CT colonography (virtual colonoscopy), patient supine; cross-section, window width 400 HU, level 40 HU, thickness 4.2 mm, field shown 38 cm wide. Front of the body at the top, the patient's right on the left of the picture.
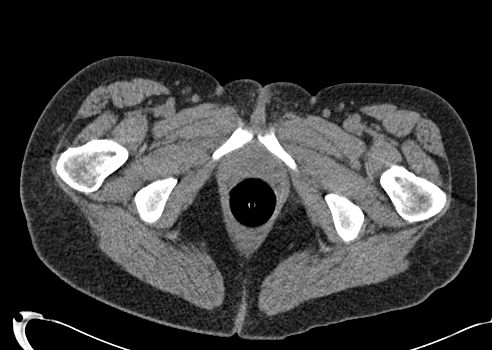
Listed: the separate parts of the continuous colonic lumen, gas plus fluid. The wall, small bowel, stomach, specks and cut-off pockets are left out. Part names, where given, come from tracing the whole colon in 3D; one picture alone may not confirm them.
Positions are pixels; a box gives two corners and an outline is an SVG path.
Level: about 17 cm below the top of the iliac crests. Colon lumen: one piece.
| Part | Side | Place | Width | Content |
| --- | --- | --- | --- | --- |
| rectum | near the midline | x1=231 y1=181 x2=274 y2=223 | 3.2 cm | gas only |